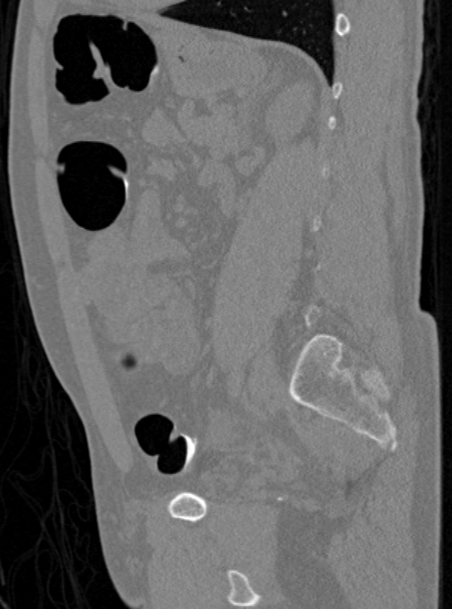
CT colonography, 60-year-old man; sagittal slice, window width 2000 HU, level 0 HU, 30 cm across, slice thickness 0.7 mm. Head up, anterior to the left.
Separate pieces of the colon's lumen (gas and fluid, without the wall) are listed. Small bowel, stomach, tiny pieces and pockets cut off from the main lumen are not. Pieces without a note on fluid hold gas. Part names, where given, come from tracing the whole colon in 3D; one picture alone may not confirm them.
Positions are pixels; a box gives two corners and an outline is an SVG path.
The fluid lies against the posterior wall of the bowel, so the patient is supine (lying on the back).
The plane lies 4 cm left of the midline. 3 separate pieces of colon lumen.
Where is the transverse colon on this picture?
x1=54 y1=15 x2=155 y2=102, 3.1 cm wide; x1=58 y1=141 x2=128 y2=230, 3.8 cm wide, a little fluid, tagged bright, near 490 HU, up to 5 mm deep, fluid at x1=122 y1=179 x2=128 y2=192.
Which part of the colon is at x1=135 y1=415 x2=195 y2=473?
Sigmoid colon, 2.1 cm wide, about 10% fluid, tagged (910 HU), up to 9 mm deep, fluid at x1=183 y1=437 x2=195 y2=467.